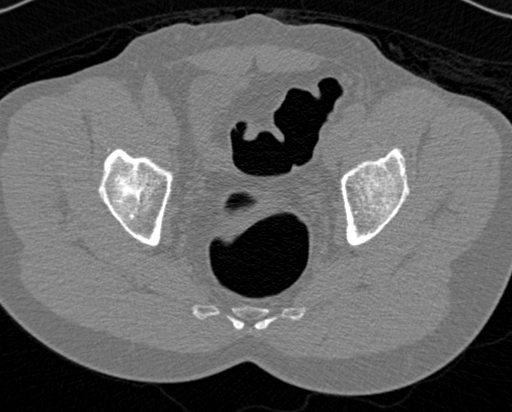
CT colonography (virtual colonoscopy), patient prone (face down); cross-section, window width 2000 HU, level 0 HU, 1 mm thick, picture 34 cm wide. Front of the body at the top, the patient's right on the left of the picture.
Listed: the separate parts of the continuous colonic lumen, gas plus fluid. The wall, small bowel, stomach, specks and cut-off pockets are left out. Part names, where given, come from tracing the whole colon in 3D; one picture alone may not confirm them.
Pixels: a box is [left, top, right, bottom], an outline [x, y, x, y, ...], a point [x, y].
The slice lies about 12 cm below the top of the iliac crests. The open lumen of the colon shows in 3 places.
1. Rectum, across the midline: [210, 214, 307, 296]; 4.6 cm wide; gas-filled, no fluid.
2. Rectosigmoid region, near the midline: [227, 194, 250, 206]; 0.6 cm wide; filled with gas.
3. Sigmoid colon, near the midline: outline [327, 78, 334, 79, 341, 92, 318, 129, 307, 161, 292, 163, 285, 172, 260, 175, 245, 172, 235, 164, 231, 132, 237, 131, 238, 123, 244, 123, 241, 135, 244, 141, 253, 141, 260, 133, 268, 132, 278, 142, 284, 142, 285, 135, 276, 125, 274, 115, 288, 92, 305, 91, 319, 100, 322, 94, 318, 85]; 2.9 cm wide; filled with gas.